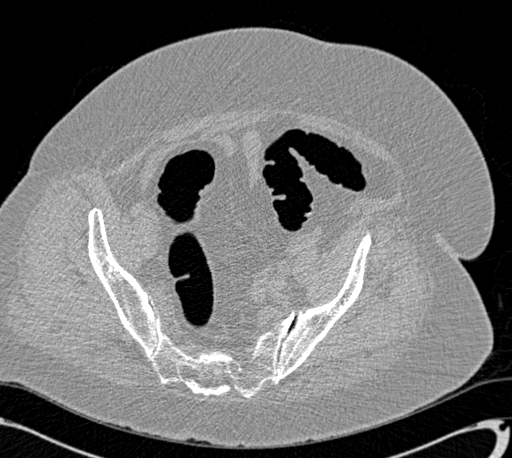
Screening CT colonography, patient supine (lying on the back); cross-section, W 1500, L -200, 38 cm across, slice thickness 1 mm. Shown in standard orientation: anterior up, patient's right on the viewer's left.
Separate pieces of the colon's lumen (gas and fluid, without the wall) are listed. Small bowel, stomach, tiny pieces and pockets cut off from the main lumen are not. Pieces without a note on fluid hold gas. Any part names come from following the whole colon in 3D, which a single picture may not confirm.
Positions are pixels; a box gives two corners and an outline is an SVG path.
Level: about 8 cm below the iliac crests. 3 separate pieces of colon lumen.
1. Colonic loop, on the patient's right: x1=158 y1=150 x2=214 y2=221; 3.0 cm wide.
2. Colonic loop, on the patient's right: x1=169 y1=233 x2=212 y2=325; 2.4 cm wide.
3. Colonic loop, on the patient's left: outline M291 130L318 135L342 147L360 165L364 180V186L358 190L333 182L289 146L287 151L301 172L298 180L311 196L310 209L303 213L306 219L295 230L282 225L273 203L285 200L287 195L273 194L275 189L267 184L263 175L267 165L276 163L265 158L266 150Z; 2.3 cm wide.